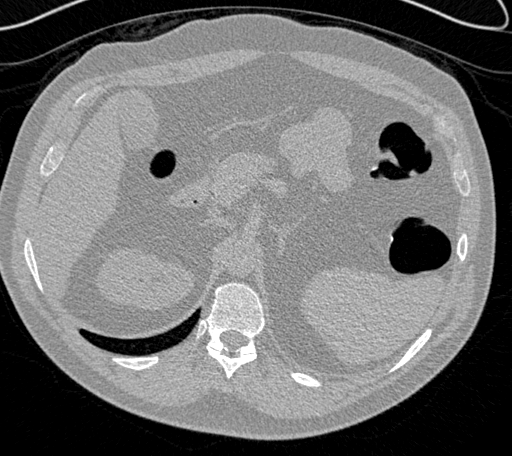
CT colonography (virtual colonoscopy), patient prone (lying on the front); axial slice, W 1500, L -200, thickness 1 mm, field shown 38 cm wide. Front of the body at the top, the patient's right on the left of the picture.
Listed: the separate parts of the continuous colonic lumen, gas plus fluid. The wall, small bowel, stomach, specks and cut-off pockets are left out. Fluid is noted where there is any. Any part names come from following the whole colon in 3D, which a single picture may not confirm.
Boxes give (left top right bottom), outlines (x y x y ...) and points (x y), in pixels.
Level: about 15 cm above the iliac crests. The open lumen of the colon shows in 3 places.
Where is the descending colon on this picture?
On the patient's left, (390 218 450 273), 3.5 cm wide.
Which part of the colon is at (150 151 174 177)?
Hepatic flexure, 1.6 cm wide.
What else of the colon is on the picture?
Transverse colon, on the patient's left, outline (393 123 405 124 421 140 424 152 430 153 430 164 427 169 418 172 412 168 407 171 408 176 400 178 389 178 382 172 378 172 377 176 372 176 371 172 377 170 382 162 388 161 398 168 402 167 390 147 381 148 379 144 381 134), 2.2 cm wide.